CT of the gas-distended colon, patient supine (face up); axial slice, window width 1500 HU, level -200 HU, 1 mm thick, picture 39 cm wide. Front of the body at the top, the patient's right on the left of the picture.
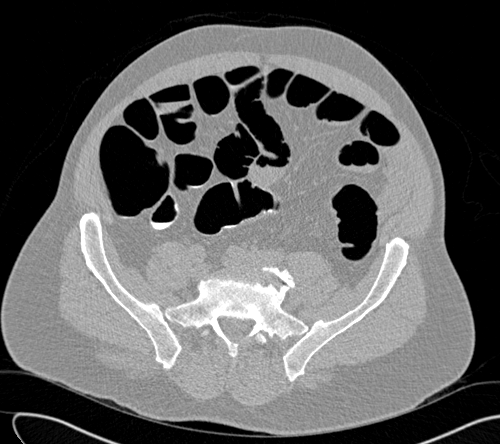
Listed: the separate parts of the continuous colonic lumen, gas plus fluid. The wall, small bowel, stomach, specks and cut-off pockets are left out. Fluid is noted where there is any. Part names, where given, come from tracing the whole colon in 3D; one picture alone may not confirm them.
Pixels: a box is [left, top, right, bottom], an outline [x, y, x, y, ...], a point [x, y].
Height: about 4 cm below the iliac crests. The open lumen of the colon shows in 3 places.
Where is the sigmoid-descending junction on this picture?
On the patient's left, [333, 185, 376, 259], 2.8 cm wide.
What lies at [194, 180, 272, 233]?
Sigmoid colon, 2.8 cm wide, gas, with bright residue at its wall.
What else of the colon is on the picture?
Cecum, on the patient's right, [100, 126, 168, 215], 4.4 cm wide.